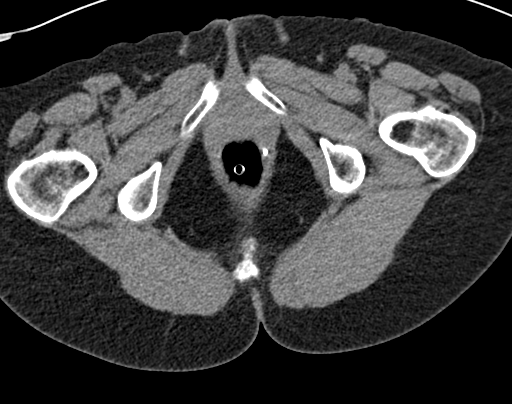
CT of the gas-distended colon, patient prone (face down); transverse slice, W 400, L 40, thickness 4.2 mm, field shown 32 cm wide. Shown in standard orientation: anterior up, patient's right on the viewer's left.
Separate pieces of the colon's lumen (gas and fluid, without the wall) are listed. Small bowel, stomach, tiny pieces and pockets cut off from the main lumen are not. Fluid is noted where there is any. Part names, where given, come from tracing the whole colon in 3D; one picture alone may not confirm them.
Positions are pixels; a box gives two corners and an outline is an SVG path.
Level: about 16 cm below the top of the iliac crests. The open lumen of the colon shows in one place.
1. Rectum, near the midline: outline M246 144L252 146L255 149L258 159L257 163L259 169L254 180H251L249 175L244 174L246 172V166L241 161H236L233 165H228L224 156L225 150L233 145L238 148H242Z; 1.1 cm wide.